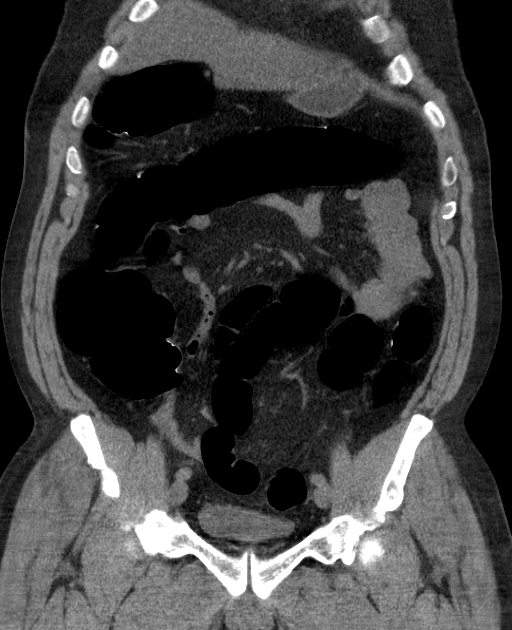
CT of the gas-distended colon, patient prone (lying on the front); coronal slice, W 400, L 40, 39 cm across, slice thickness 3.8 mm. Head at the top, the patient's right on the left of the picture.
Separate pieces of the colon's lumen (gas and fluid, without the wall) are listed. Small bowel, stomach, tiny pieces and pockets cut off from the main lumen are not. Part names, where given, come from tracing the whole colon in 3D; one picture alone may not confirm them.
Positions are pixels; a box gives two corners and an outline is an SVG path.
10 separate pieces of colon lumen.
1. Colon, on the patient's right: x1=59 y1=269 x2=181 y2=397; 5.2 cm wide; gas only.
2. Colon, on the patient's right: x1=90 y1=129 x2=106 y2=144; 1.0 cm wide; gas-filled, no fluid.
3. Colon, on the patient's right: x1=95 y1=64 x2=210 y2=134; 4.6 cm wide; filled with gas.
4. Colon, across the midline: outline M287 128L342 129L383 148L388 163L379 171L372 164L368 176L348 181L259 191L228 203H216L204 211L154 218L147 228H141V241L134 250L117 253L113 260L104 258L98 232L105 224L98 221V216L109 197L122 198L124 189L134 187L135 179L148 172L167 168L176 173L184 165L197 166L204 155L229 142Z; 4.4 cm wide; gas-filled, no fluid.
5. Colon, near the midline: outline M211 429H219L231 438V445L227 451L232 456L227 463L229 470L235 469L239 462L252 467L256 474V482L252 489L247 492L233 491L212 477L203 452V440Z; 2.0 cm wide; no fluid.
6. Colon, near the midline: outline M308 280L337 294L333 316L307 339L287 345L271 344L249 376H237L250 389L249 416L241 427L224 423L215 412L213 398L215 384L223 375L224 360L233 347L256 330V321L262 314L284 304L281 295L285 287Z; 3.8 cm wide; filled with gas.
7. Colon, near the midline: x1=269 y1=472 x2=304 y2=508; 1.9 cm wide; no fluid.
8. Colon, on the patient's left: x1=321 y1=316 x2=380 y2=386; 3.4 cm wide; no fluid.
9. Colon, on the patient's left: outline M395 363L404 366L405 377L396 386L393 394L385 399L381 398L377 394L376 384L385 368Z; 1.6 cm wide; gas-filled, no fluid.
10. Colon, on the patient's left: x1=394 y1=307 x2=429 y2=360; 2.5 cm wide; no fluid.